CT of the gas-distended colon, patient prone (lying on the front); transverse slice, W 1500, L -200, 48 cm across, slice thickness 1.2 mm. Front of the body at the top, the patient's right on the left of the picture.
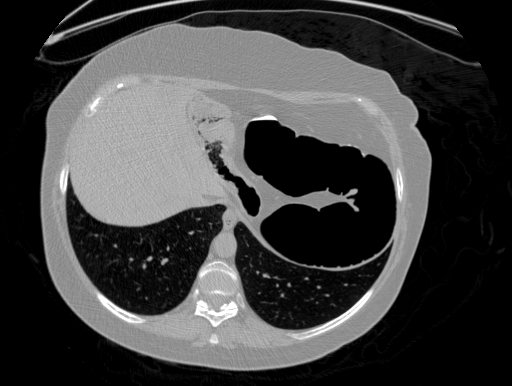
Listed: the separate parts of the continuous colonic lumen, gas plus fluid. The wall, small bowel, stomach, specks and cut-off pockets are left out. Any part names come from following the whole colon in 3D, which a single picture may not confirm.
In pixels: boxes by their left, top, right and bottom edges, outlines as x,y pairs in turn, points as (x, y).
The slice lies about 21 cm above the iliac crests. One piece of colon lumen.
1. Loop of colon, on the patient's left: outline (262,116,273,116,280,126,293,131,295,138,306,136,339,147,352,147,363,158,371,155,386,166,393,185,395,214,390,236,381,249,354,264,325,266,290,259,267,241,261,224,283,206,299,204,319,212,326,206,346,203,355,212,360,209,354,204,354,197,347,197,358,192,356,187,344,194,330,191,327,186,293,196,254,172,244,156,245,134,250,119); 5.5 cm wide; under 5% fluid, tagged (870 HU), up to 5 mm deep, fluid at (l=256, t=116, r=275, b=120).